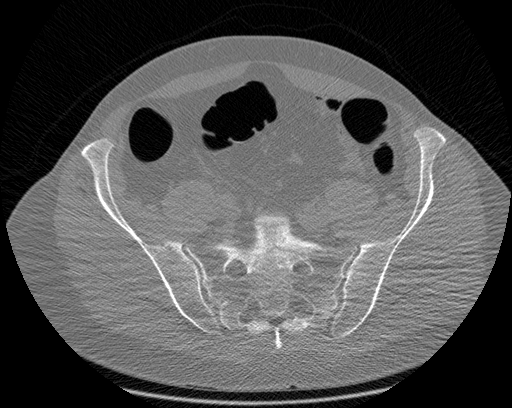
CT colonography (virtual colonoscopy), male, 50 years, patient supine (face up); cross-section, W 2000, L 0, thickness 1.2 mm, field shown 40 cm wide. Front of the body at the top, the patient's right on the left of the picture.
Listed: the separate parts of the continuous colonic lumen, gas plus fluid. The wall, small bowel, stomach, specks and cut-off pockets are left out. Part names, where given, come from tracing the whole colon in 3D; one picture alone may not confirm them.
Positions are pixels; a box gives two corners and an outline is an SVG path.
Level: about 8 cm below the iliac crests. 4 separate pieces of colon lumen.
1. Colonic loop, on the patient's right: x1=129 y1=108 x2=171 y2=160; 3.3 cm wide; gas only.
2. Colonic loop, near the midline: outline M253 81L261 83L272 98L275 117L271 121L265 118L262 121L263 127L259 130L255 126L251 127L253 133L243 140L229 136L226 139L229 145L210 147L203 137H215L216 134L203 127L205 114L217 105L216 101L222 95Z; 3.3 cm wide; no fluid.
3. Colonic loop, on the patient's left: x1=342 y1=99 x2=386 y2=142; 2.9 cm wide; filled with gas.
4. Colonic loop, on the patient's left: x1=374 y1=146 x2=392 y2=173; 1.4 cm wide; filled with gas.